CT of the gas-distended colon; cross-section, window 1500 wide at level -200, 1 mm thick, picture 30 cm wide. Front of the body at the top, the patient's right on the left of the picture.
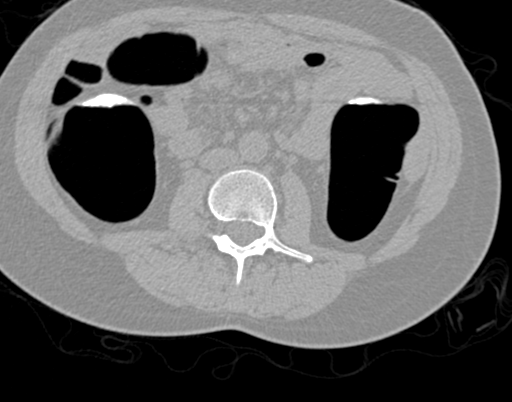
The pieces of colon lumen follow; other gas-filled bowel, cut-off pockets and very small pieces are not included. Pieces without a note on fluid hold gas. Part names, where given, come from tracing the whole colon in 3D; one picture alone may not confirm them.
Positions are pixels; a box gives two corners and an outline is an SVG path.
The fluid lies against the front wall of the bowel, so the patient is prone.
Level: about 5 cm above the iliac crests. The open lumen of the colon shows in 3 places.
| Part | Side | Place | Width | Content |
| --- | --- | --- | --- | --- |
| ascending colon | on the patient's right | x1=49 y1=94 x2=154 y2=221 | 5.7 cm | fluid fills about 5%, tagged (1040 HU), up to 9 mm deep, fluid at x1=78 y1=94 x2=134 y2=108 |
| transverse colon | on the patient's right | x1=108 y1=33 x2=206 y2=84 | 3.0 cm | gas |
| descending colon | on the patient's left | x1=328 y1=98 x2=418 y2=240 | 4.3 cm | under 5% fluid, tagged (600 HU), up to 5 mm deep, fluid at x1=347 y1=98 x2=398 y2=105 |